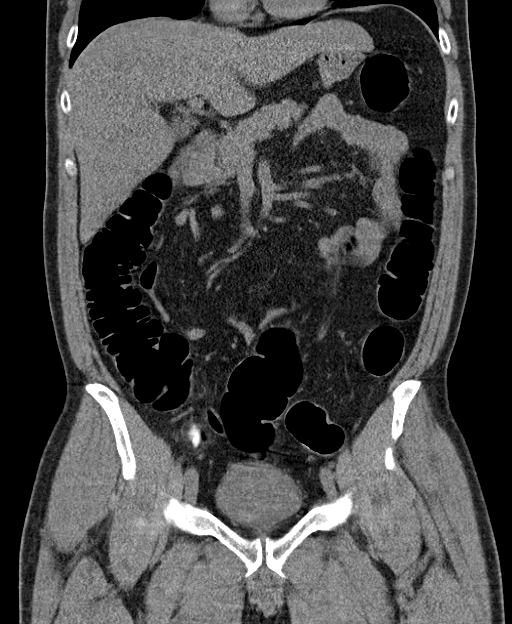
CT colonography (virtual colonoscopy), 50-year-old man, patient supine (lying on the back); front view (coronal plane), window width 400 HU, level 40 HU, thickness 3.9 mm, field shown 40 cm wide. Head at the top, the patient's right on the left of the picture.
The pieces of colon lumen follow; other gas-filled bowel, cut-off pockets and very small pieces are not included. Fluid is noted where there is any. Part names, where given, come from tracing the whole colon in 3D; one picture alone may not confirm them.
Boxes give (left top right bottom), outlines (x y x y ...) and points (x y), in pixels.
Colon lumen: 8 pieces.
1. Ascending colon near the cecum, on the patient's right: outline (140 191 159 206 147 224 147 243 137 244 144 257 138 263 128 258 131 266 116 262 127 271 116 277 128 277 118 287 138 295 124 309 147 310 133 322 147 319 144 325 155 321 161 328 144 338 156 339 151 350 158 352 167 335 186 343 178 365 188 364 187 385 181 402 170 408 157 405 172 389 170 382 159 385 149 401 137 397 138 377 119 368 124 350 112 352 112 341 104 343 118 331 101 336 95 326 108 315 92 317 89 304 97 299 88 298 94 289 84 275 86 249 98 234 115 232 108 226 111 218 137 219 121 209 130 199 138 202); 2.7 cm wide.
2. Ascending colon near the hepatic flexure, on the patient's right: (145 177 168 198); 1.3 cm wide.
3. Sigmoid colon, near the midline: outline (275 331 291 337 300 379 294 391 284 397 286 402 275 417 259 419 261 425 271 427 268 441 261 447 246 449 230 437 222 414 223 400 230 392 233 373 242 363 250 358 262 361 268 357 259 347 265 335); 4.4 cm wide.
4. Sigmoid colon, on the patient's left: outline (301 403 319 409 324 415 324 423 327 427 336 426 340 429 342 437 334 449 328 452 315 450 301 441 288 427 287 416 289 412); 2.6 cm wide.
5. Descending colon running into the splenic flexure, on the patient's left: (361 56 407 108); 3.4 cm wide.
6. Sigmoid-descending junction, on the patient's left: (364 328 401 373); 2.7 cm wide.
7. Descending colon, on the patient's left: outline (409 221 427 227 428 238 425 240 431 250 431 265 426 269 423 290 413 292 419 299 415 309 406 317 398 318 387 314 381 306 380 289 385 285 380 279 386 276 397 282 402 280 388 264 400 244 416 245 409 241 417 238 402 232 405 223); 2.7 cm wide.
8. Descending colon, on the patient's left: (401 158 431 217); 2.3 cm wide.